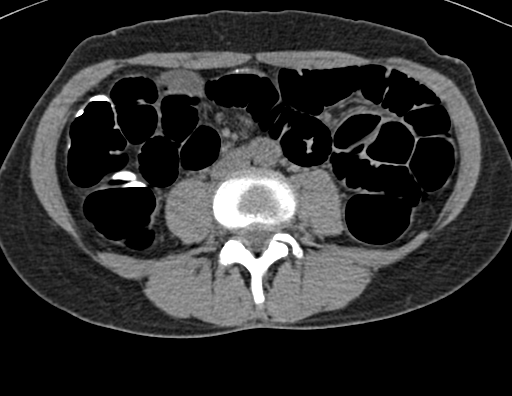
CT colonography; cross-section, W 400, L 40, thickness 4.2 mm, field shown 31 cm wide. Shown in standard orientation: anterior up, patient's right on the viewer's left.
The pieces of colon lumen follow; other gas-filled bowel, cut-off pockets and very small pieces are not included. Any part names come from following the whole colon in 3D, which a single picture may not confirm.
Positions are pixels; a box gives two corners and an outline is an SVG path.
The fluid lies against the anterior wall of the bowel, so the patient is prone (lying on the front).
Height: about 1 cm above the top of the iliac crests. Colon lumen: 4 pieces.
1. Transverse colon, on the patient's right: x1=69 y1=102 x2=124 y2=185; 2.4 cm wide; gas-filled; some tagged residue lies along the wall.
2. Ascending colon near the cecum, on the patient's right: outline M118 172L130 173L135 180L145 184L154 204L145 214V222L119 237H112L97 225L110 221L113 211L104 210L89 217L85 204L92 194L106 191Z; 2.5 cm wide; 15% of it is fluid, tagged bright, near 560 HU, up to 11 mm deep, fluid at x1=107 y1=172 x2=146 y2=190.
3. Ascending colon, on the patient's right: x1=130 y1=235 x2=149 y2=246; 0.5 cm wide; gas-filled, no fluid.
4. Descending colon near the sigmoid colon, on the patient's left: x1=347 y1=196 x2=407 y2=242; 2.7 cm wide; gas-filled, no fluid.
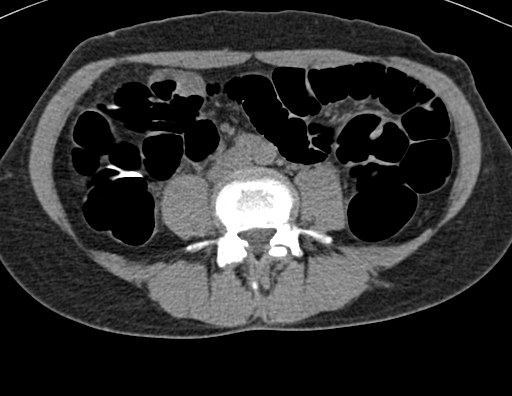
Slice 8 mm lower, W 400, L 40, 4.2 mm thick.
5 separate pieces of colon lumen.
1. Transverse colon, on the patient's right: x1=75 y1=112 x2=109 y2=152; 1.9 cm wide; gas-filled, no fluid.
2. Transverse colon, on the patient's right: x1=75 y1=149 x2=95 y2=171; 1.0 cm wide; gas only.
3. Cecum-ascending junction, on the patient's right: x1=85 y1=172 x2=152 y2=243; 2.5 cm wide; under 5% fluid, tagged bright, near 750 HU, up to 4 mm deep, fluid at x1=120 y1=172 x2=139 y2=178.
4. Cecum, on the patient's right: x1=111 y1=146 x2=136 y2=167; 1.3 cm wide; no fluid.
5. Descending colon near the sigmoid colon, on the patient's left: x1=349 y1=187 x2=415 y2=239; 2.7 cm wide; gas only.
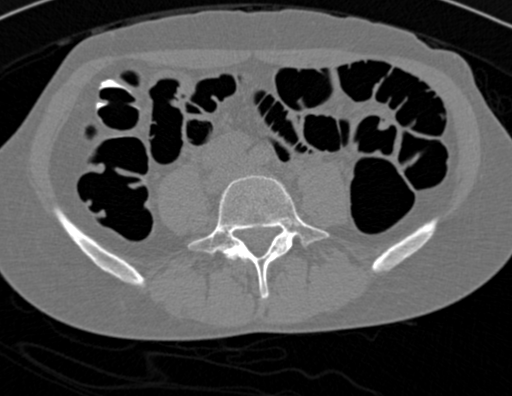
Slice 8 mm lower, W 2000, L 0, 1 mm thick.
Colon lumen: 3 pieces.
1. Cecum near the ascending colon, on the patient's right: outline M117 138H136L146 156L144 173L117 165L112 168L120 176L138 179L128 182V188L146 189L142 206L150 214L151 225L148 233L137 240L101 223L100 219L107 216L106 210H92V199H82L78 191L82 176L105 171L104 162L93 160L105 141Z; 2.3 cm wide; filled with gas.
2. Cecum, on the patient's right: x1=98 y1=80 x2=137 y2=129; 1.6 cm wide; fluid fills about 15%, contrast-tagged, about 1110 HU, up to 7 mm deep, fluid at x1=100 y1=80 x2=125 y2=90.
3. Descending colon near the sigmoid colon, on the patient's left: x1=351 y1=158 x2=413 y2=232; 3.4 cm wide; no fluid.